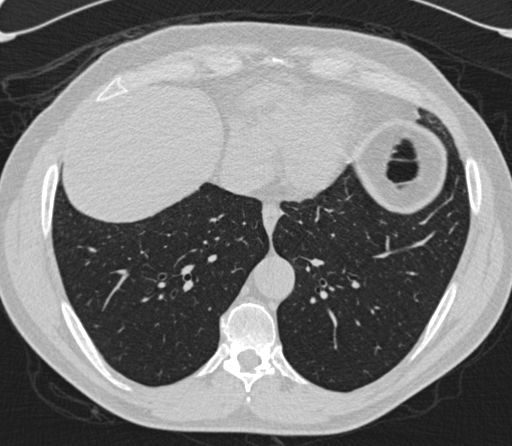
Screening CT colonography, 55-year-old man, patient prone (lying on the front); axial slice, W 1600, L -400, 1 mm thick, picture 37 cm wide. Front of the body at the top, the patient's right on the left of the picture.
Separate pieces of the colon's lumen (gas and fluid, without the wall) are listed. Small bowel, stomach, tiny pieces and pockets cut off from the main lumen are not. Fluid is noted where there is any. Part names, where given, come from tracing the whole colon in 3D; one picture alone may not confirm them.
Boxes give (left top right bottom), outlines (x y x y ...) and points (x y), in pixels.
The slice lies about 24 cm above the top of the iliac crests. The open lumen of the colon shows in 2 places.
Splenic flexure, on the patient's left, at (387 161 417 181): 1.4 cm wide. Splenic flexure, on the patient's left, at (393 140 414 159): 1.0 cm wide.